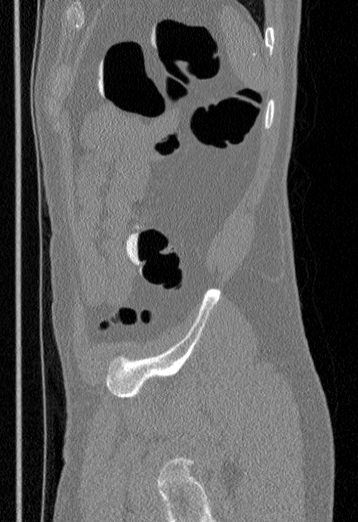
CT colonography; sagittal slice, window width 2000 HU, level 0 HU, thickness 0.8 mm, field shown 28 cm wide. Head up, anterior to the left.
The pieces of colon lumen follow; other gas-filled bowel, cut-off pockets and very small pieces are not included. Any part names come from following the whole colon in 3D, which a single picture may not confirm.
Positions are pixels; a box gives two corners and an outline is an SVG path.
Position: prone (lying on the front), as the fluid layers on the anterior side.
The plane lies 12 cm left of the midline. Colon lumen: 7 pieces.
Transverse colon at x1=98 y1=42 x2=164 y2=116: 3.6 cm wide, about 5% fluid, tagged (680 HU), up to 5 mm deep, fluid at x1=98 y1=59 x2=104 y2=94. Sigmoid colon at x1=119 y1=308 x2=135 y2=323: 1.1 cm wide, no fluid. Descending colon at outline M152 229L163 235L167 241L166 246L158 253L161 255L173 253L178 258L177 268L180 271V280L172 287L166 288L164 281L152 283L139 271L140 267L127 254L128 237L133 233Z: 2.5 cm wide, about 20% fluid, tagged (720 HU), up to 14 mm deep, fluid at x1=126 y1=232 x2=143 y2=272. Splenic flexure at outline M167 19L187 27H203L207 31L216 46L211 56L218 59V68L214 75L199 78L190 72V63L179 58L172 61L187 81L184 82L167 70L159 51L155 50L151 43L152 29Z: 2.9 cm wide, about 5% fluid, contrast-tagged, about 410 HU, up to 6 mm deep, fluid at x1=151 y1=28 x2=158 y2=50. Splenic flexure at outline M169 78L179 83L185 89V94L174 99L172 98L167 92V81Z: 1.2 cm wide, filled with gas. Descending colon at x1=191 y1=98 x2=258 y2=147: 3.2 cm wide, no fluid. Descending colon at x1=238 y1=89 x2=260 y2=101: 0.6 cm wide, gas-filled, no fluid.